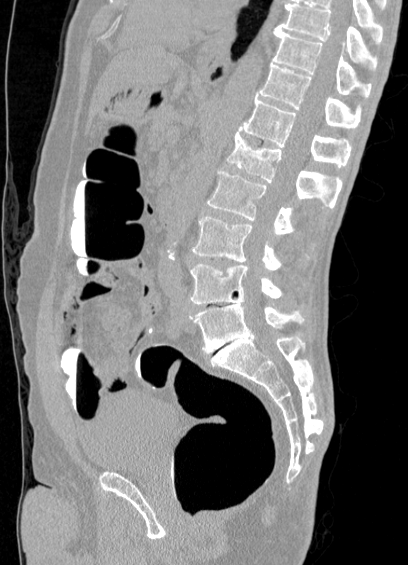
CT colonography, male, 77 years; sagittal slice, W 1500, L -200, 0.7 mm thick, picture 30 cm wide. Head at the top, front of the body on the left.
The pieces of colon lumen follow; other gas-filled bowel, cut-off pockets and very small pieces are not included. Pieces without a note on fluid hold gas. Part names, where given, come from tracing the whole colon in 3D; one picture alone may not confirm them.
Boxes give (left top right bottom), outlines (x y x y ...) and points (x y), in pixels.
The fluid lies against the front wall of the bowel, so the patient is prone (face down).
The plane lies in the midline. The open lumen of the colon shows in 4 places.
| Part | Place | Width | Content |
| --- | --- | --- | --- |
| sigmoid colon | outline (67 350 77 350 78 355 83 355 99 383 97 404 91 417 83 417 78 411 74 410 72 398 66 389 69 374 61 366 61 360) | 2.3 cm | fluid fills about 40%, tagged bright, near 1010 HU, up to 14 mm deep, fluid at (61 350 79 408) |
| transverse colon | (71 149 143 274) | 4.4 cm | about 20% fluid, contrast-tagged, about 1060 HU, up to 13 mm deep, fluid at (71 162 88 274) |
| transverse colon | (104 126 135 154) | 1.9 cm | gas |
| rectum near the sigmoid colon | outline (159 346 171 347 206 374 246 389 266 411 274 450 273 466 262 483 240 503 191 513 174 497 168 454 176 451 193 427 223 425 227 421 219 414 197 417 183 408 174 384 181 358 170 364 162 386 139 376 137 358 145 350) | 6.3 cm | a little fluid, tagged bright, near 300 HU, up to 6 mm deep, fluid at (136 358 140 369) and (168 453 175 478) |